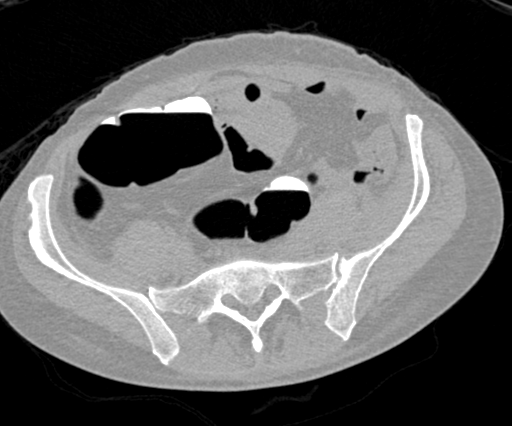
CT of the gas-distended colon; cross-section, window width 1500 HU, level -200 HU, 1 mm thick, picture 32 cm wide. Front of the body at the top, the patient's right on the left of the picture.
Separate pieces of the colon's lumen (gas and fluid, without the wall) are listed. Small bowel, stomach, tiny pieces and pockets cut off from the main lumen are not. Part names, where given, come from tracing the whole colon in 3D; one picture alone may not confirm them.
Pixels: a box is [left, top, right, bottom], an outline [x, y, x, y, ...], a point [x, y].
Patient prone: fluid settles along the front wall.
The slice lies about 4 cm below the top of the iliac crests. Colon lumen: 3 pieces.
1. Colonic loop, on the patient's right: [74, 179, 101, 217]; 1.6 cm wide; gas-filled, no fluid.
2. Colonic loop, on the patient's right: [78, 97, 222, 185]; 4.5 cm wide; 10% of it is fluid, tagged (1200 HU), up to 12 mm deep, fluid at [121, 97, 210, 115] and [101, 117, 116, 125].
3. Colonic loop, across the midline: outline [283, 176, 303, 182, 309, 200, 307, 212, 298, 219, 291, 219, 286, 231, 264, 240, 254, 240, 246, 225, 242, 236, 233, 237, 210, 237, 196, 225, 195, 217, 205, 208, 228, 200, 238, 201, 245, 207, 248, 205, 249, 214, 255, 217, 258, 213, 256, 199, 275, 179]; 2.7 cm wide; about 10% fluid, tagged bright, near 1070 HU, up to 11 mm deep, fluid at [264, 176, 308, 193].